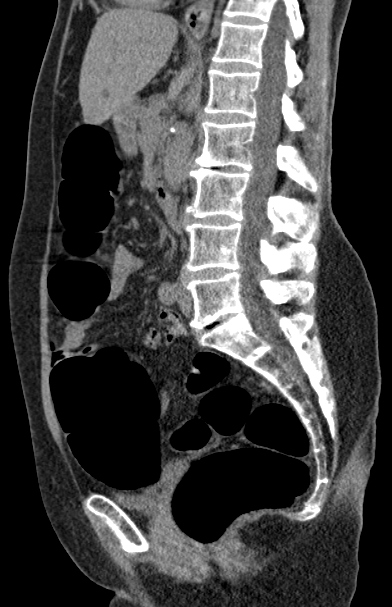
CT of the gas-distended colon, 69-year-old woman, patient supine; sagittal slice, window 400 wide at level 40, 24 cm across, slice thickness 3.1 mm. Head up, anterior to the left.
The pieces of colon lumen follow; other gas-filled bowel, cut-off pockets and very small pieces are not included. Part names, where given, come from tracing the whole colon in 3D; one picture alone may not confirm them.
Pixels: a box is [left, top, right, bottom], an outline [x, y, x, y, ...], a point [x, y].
The plane lies in the midline. 9 separate pieces of colon lumen.
| Part | Place | Width | Content |
| --- | --- | --- | --- |
| transverse colon | [49, 263, 108, 318] | 2.9 cm | gas-filled, no fluid |
| cecum | [51, 348, 157, 487] | 5.2 cm | filled with gas |
| transverse colon | [60, 127, 117, 228] | 3.2 cm | filled with gas |
| transverse colon | [67, 233, 97, 253] | 1.2 cm | gas only |
| rectum | outline [242, 449, 260, 449, 299, 462, 306, 471, 304, 488, 288, 504, 241, 511, 212, 539, 192, 536, 177, 519, 175, 501, 179, 488, 193, 467, 205, 458] | 4.0 cm | gas-filled, no fluid |
| sigmoid colon | [185, 420, 208, 447] | 1.3 cm | filled with gas |
| sigmoid colon | outline [201, 353, 209, 353, 210, 355, 216, 356, 224, 361, 226, 370, 209, 386, 202, 388, 201, 390, 193, 390, 190, 384, 190, 379, 192, 376, 195, 376, 196, 378, 204, 377, 204, 371, 195, 363, 197, 356] | 1.3 cm | filled with gas |
| sigmoid colon | [201, 388, 248, 433] | 2.5 cm | no fluid |
| upper rectum or lowest sigmoid colon | [247, 406, 306, 454] | 2.5 cm | gas only |